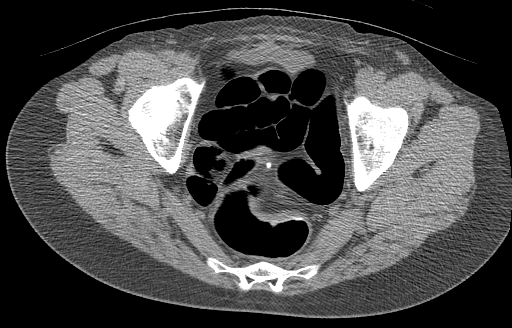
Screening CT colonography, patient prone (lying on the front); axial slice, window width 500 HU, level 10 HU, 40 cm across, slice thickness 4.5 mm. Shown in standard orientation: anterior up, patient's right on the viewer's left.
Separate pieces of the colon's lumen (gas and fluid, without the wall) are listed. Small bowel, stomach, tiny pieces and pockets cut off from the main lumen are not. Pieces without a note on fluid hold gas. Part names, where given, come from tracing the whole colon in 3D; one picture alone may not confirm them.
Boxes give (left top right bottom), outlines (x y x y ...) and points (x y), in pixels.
The slice lies about 9 cm below the iliac crests. The open lumen of the colon shows in 2 places.
1. Rectum near the sigmoid colon, near the midline: outline (233 197 241 198 246 212 258 222 266 224 271 231 287 222 303 222 307 229 304 240 292 252 274 256 246 252 230 245 219 232 216 218); 2.8 cm wide.
2. Sigmoid colon, on the patient's left: outline (329 98 336 122 338 151 342 159 338 162 343 163 343 176 337 196 324 203 314 202 293 188 284 180 281 170 285 164 302 161 316 176 324 173 305 144 315 110); 2.5 cm wide.